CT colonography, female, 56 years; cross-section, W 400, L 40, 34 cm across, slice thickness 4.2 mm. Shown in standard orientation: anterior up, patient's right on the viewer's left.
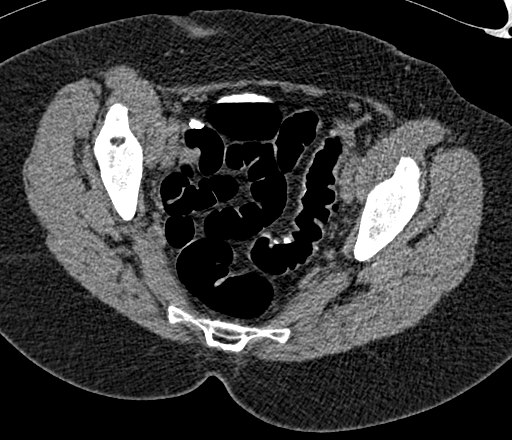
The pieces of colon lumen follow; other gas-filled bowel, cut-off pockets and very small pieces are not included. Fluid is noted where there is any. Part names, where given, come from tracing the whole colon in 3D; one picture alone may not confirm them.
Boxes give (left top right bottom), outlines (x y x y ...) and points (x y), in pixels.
The fluid lies against the anterior wall of the bowel, so the patient is prone (face down).
Height: about 10 cm below the iliac crests. 3 separate pieces of colon lumen.
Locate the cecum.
Near the midline, (211 94 278 137), 2.8 cm wide, fluid fills about 20%, tagged (470 HU), up to 9 mm deep, fluid at (215 94 271 106).
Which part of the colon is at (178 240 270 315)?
Upper rectum or lowest sigmoid colon, 2.5 cm wide.
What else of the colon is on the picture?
Sigmoid colon, on the patient's left, outline (328 139 336 142 339 147 329 171 333 181 324 185 327 191 333 193 333 198 321 205 328 212 325 220 314 213 309 218 319 229 320 235 308 240 310 250 302 261 296 259 292 267 286 264 283 271 276 273 266 269 253 258 257 242 266 240 265 247 269 251 277 246 295 243 294 234 301 231 297 220 305 208 303 199 309 189 307 176 317 154 326 148), 1.4 cm wide, gas-filled; some tagged residue lies along the wall.
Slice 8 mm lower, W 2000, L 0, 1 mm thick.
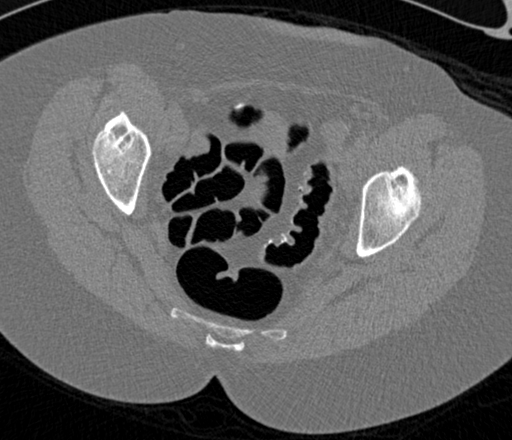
Colon lumen: 3 pieces.
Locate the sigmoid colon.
On the patient's left, outline (322 164 326 169 326 183 331 190 322 206 323 211 316 216 318 232 310 252 290 266 269 262 266 259 269 245 278 248 285 243 291 247 296 243 290 233 292 231 299 234 303 228 294 222 294 217 299 211 308 208 303 197 309 195 314 187 309 183 315 176 312 166), 1.3 cm wide, gas-filled; some tagged residue lies along the wall.
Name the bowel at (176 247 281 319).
Upper rectum or lowest sigmoid colon, 3.0 cm wide.
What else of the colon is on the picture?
Cecum, near the midline, outline (237 103 247 104 248 107 252 108 254 111 258 113 258 117 254 116 253 117 255 118 253 117 247 125 238 124 232 115 239 115 243 111 244 107 243 106 237 109 235 107), 0.9 cm wide, fluid fills about 20%, tagged bright, near 390 HU, up to 5 mm deep, fluid at (235 103 247 109).
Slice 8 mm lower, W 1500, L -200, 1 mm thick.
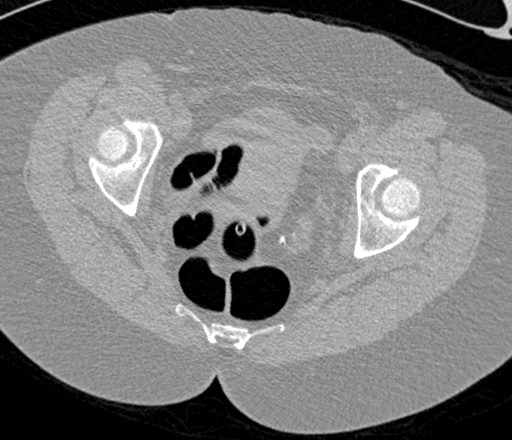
3 separate pieces of colon lumen.
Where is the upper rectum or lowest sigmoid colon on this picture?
(179 258 224 310), 2.2 cm wide; rectum near the sigmoid colon, near the midline, (230 267 289 319), 3.3 cm wide.
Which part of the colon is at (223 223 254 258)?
Rectum, 1.4 cm wide.